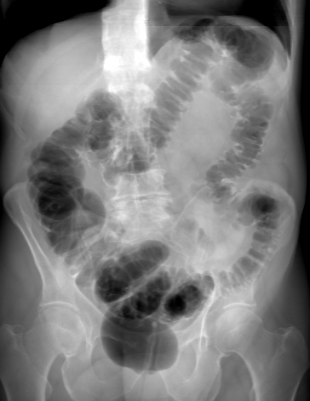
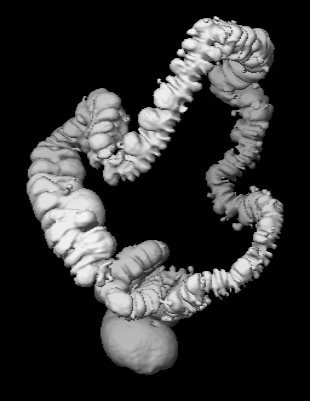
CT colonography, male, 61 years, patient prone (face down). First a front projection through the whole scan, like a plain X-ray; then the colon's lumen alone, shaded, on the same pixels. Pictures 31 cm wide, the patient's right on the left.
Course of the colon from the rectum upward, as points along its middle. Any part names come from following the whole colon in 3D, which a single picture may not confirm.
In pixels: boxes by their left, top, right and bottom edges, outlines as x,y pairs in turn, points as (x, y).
Rectum: (138, 364) to (126, 336) to (146, 314) to (165, 310).
Rectosigmoid region: (165, 310) to (154, 279) to (119, 286).
Sigmoid colon: (119, 286) to (116, 281) to (148, 259) to (145, 257) to (111, 276) to (114, 296) to (133, 308) to (151, 300) to (166, 280) to (181, 301) to (185, 305) to (182, 298) to (214, 284) to (247, 271) to (265, 242) to (273, 210) to (266, 205).
Junction of the sigmoid and descending colon: (266, 205) to (252, 207) to (223, 195) to (215, 179).
Descending colon: (215, 179) to (246, 157) to (256, 120) to (237, 97) to (236, 75) to (254, 60).
Splenic flexure: (254, 60) to (246, 44) to (225, 35) to (220, 33).
Transverse colon: (220, 33) to (197, 60) to (178, 92) to (160, 126) to (141, 156) to (113, 164) to (103, 132).
Hepatic flexure: (103, 132) to (99, 110) to (81, 128).
Ascending colon: (81, 128) to (54, 154) to (55, 186) to (58, 205).
Upper cecum or lowest ascending colon: (58, 205) to (70, 231).
Cecum: (70, 231) to (87, 258).
The colon measures 170 cm along its middle. Lumen volume: 1,370 mL gas, 30 mL fluid. Widest in the rectum, 4.8 cm. The splenic flexure is 13 cm and the hepatic flexure 6 cm above the top of the iliac crests.